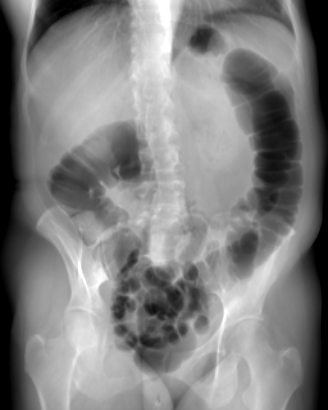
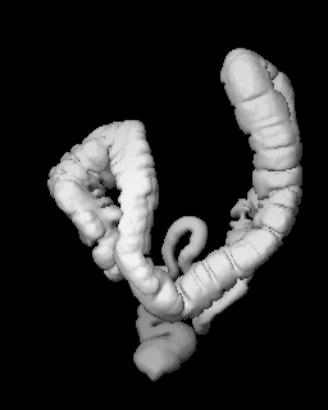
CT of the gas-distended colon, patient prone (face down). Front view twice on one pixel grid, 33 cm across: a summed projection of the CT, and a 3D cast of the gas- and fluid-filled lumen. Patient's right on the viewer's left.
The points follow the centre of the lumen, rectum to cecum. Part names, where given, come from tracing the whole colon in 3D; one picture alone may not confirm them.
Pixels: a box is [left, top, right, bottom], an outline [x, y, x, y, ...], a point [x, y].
Rectum: [154, 370] to [176, 349] to [163, 334] to [147, 330].
Upper rectum or lowest sigmoid colon: [147, 330] to [169, 305] to [152, 279].
Sigmoid colon: [152, 279] to [166, 272] to [169, 254] to [186, 224] to [190, 254] to [191, 273] to [199, 308] to [202, 322] to [222, 302] to [236, 287].
Sigmoid-descending junction: [236, 287] to [243, 254] to [244, 222] to [248, 206].
Descending colon: [248, 206] to [273, 180] to [275, 142] to [273, 102] to [258, 79].
Splenic flexure: [258, 79] to [238, 63] to [248, 87].
Transverse colon: [248, 87] to [267, 121] to [277, 158] to [282, 194] to [271, 230] to [244, 256] to [211, 277] to [183, 302] to [154, 290] to [131, 260] to [135, 222] to [135, 182] to [133, 167].
Right colic (hepatic) flexure: [133, 167] to [124, 145] to [94, 166].
Ascending colon: [94, 166] to [73, 191].
Cecum-ascending junction: [73, 191] to [99, 220].
Cecum: [99, 220] to [115, 250].
Length along the centre, lowest rectum to cecum: 151 cm. Gas 1,220 mL, fluid 70 mL. The largest share of the fluid, 20 mL, is in the cecum. The lumen is widest in the transverse colon (3.8 cm). Above the iliac crests, the splenic flexure rises 14 cm and the hepatic flexure 6 cm. The transverse colon reaches down to 10 cm below the iliac crests.